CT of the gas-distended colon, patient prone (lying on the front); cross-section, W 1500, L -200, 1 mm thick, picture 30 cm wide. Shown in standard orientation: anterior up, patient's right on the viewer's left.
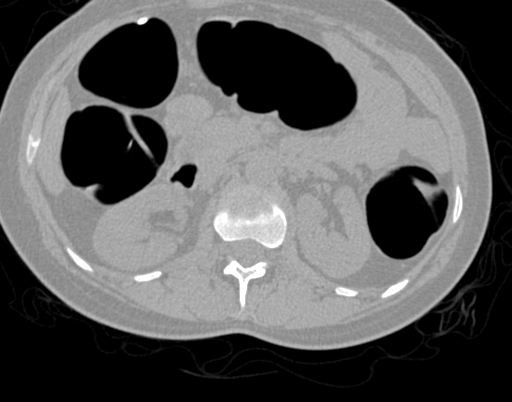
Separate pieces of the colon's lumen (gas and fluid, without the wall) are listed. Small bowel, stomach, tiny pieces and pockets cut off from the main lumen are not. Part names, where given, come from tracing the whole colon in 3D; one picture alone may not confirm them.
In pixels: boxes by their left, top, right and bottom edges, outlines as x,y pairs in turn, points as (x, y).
Height: about 10 cm above the top of the iliac crests. 4 separate pieces of colon lumen.
1. Ascending colon, on the patient's right: (l=62, t=106, r=166, b=203); 3.8 cm wide; no fluid.
2. Transverse colon, on the patient's right: (l=79, t=18, r=177, b=107); 4.8 cm wide; under 5% fluid, contrast-tagged, about 1050 HU, up to 5 mm deep, fluid at (l=135, t=18, r=147, b=25).
3. Transverse colon, near the midline: (l=197, t=17, r=355, b=129); 4.8 cm wide; a little fluid, up to 4 mm deep, fluid at (l=209, t=17, r=228, b=22).
4. Descending colon, on the patient's left: (l=366, t=167, r=447, b=258); 3.7 cm wide; gas-filled, no fluid.